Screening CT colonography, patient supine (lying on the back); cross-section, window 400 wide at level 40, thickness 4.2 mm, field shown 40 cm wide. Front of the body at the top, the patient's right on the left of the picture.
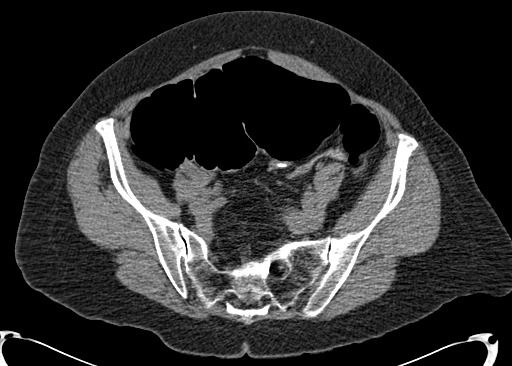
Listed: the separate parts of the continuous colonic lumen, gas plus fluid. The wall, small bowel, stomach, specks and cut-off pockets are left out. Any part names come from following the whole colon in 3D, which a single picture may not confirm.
Pixels: a box is [left, top, right, bottom], an outline [x, y, x, y, ...], a point [x, y].
Height: about 6 cm below the iliac crests. 2 separate pieces of colon lumen.
1. Colonic loop, across the midline: [132, 57, 347, 169]; 6.1 cm wide; gas-filled, no fluid.
2. Colonic loop, on the patient's left: [342, 105, 378, 154]; 2.5 cm wide; no fluid.